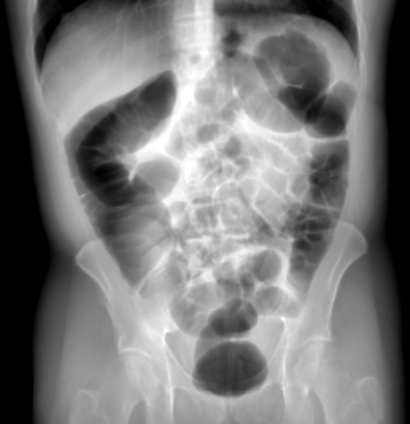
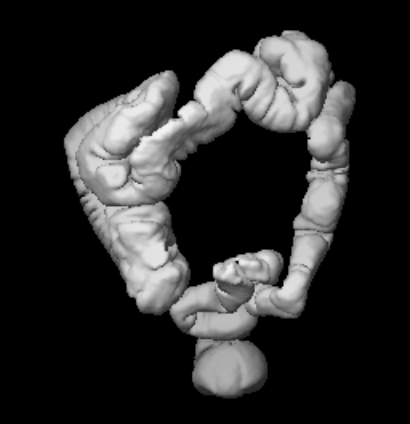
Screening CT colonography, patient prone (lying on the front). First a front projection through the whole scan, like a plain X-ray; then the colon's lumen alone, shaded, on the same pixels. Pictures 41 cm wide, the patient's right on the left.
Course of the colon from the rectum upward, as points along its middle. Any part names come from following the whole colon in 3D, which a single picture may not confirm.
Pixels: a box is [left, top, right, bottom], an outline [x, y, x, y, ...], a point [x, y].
Rectum: [230, 388], [219, 359], [222, 327], [229, 321].
Rectosigmoid region: [229, 321], [247, 317], [215, 327].
Sigmoid colon: [215, 327], [184, 315], [196, 300], [231, 296], [235, 283], [229, 268], [261, 268], [263, 267], [252, 284], [274, 301], [296, 289], [302, 271].
Junction of the sigmoid and descending colon: [302, 271], [310, 247], [313, 220], [322, 214].
Descending colon: [322, 214], [330, 190], [329, 159], [331, 140], [329, 119], [332, 112], [302, 99], [289, 76], [284, 70].
Left colic (splenic) flexure: [284, 70], [281, 53], [310, 73], [313, 92].
Transverse colon: [313, 92], [287, 119], [255, 97], [235, 72], [214, 102], [187, 130], [158, 151], [159, 180], [126, 191], [100, 164], [116, 138], [145, 116], [157, 98], [135, 117].
Hepatic flexure: [135, 117], [105, 126], [88, 151].
Ascending colon: [88, 151], [105, 188], [121, 217], [126, 225].
Cecum-ascending junction: [126, 225], [139, 243].
Cecum: [139, 243], [152, 271].
Centerline length 188 cm. It holds 2,470 mL of gas and 230 mL of fluid. The largest share of the fluid, 80 mL, is in the cecum. The lumen is widest in the cecum-ascending junction (5.6 cm). Above the iliac crests, the splenic flexure rises 16 cm and the hepatic flexure 8 cm.